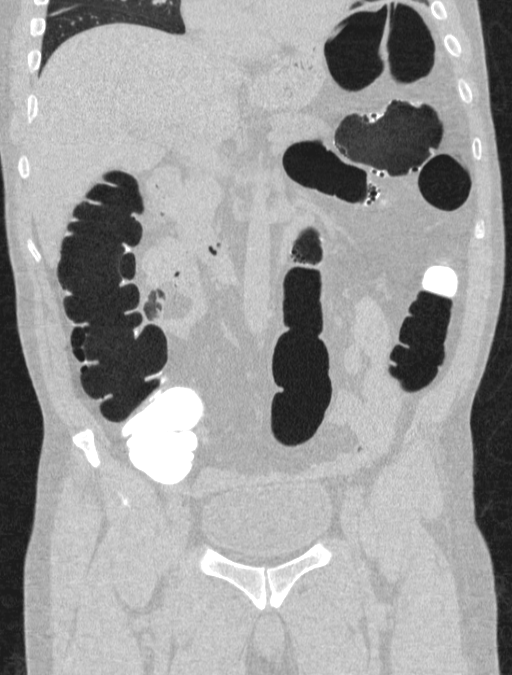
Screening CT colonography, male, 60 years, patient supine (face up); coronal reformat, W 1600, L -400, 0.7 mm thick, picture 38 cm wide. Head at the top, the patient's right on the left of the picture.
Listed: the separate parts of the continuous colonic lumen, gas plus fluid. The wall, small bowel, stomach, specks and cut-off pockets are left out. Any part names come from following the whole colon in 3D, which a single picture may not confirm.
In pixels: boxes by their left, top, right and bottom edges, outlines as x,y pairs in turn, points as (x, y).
Colon lumen: 10 pieces.
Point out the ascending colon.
On the patient's right, outline (111,172,134,180,142,207,129,214,140,226,138,241,120,243,134,265,132,277,118,285,134,284,138,293,134,307,123,313,140,315,131,328,136,340,146,326,158,327,166,355,161,368,143,377,158,384,118,420,101,410,110,391,96,398,84,388,82,367,99,363,81,361,73,351,74,329,89,323,68,316,64,298,72,293,59,277,75,210,86,202,100,204,87,196,97,185,115,186,106,179), 4.8 cm wide, gas, with bright residue at its wall.
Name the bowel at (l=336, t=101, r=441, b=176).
Transverse colon, 4.3 cm wide, a trace of fluid.
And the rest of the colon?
Cecum, on the patient's right, (l=123, t=388, r=201, b=483), 3.8 cm wide, fluid-filled, almost no gas, tagged (1150 HU).
Sigmoid colon, on the patient's left, (l=272, t=268, r=330, b=444), 4.1 cm wide, gas-filled, no fluid.
Sigmoid colon, on the patient's left, outline (301,142,319,142,343,164,364,171,364,196,350,201,293,179,285,169,283,158,290,146), 3.2 cm wide, gas-filled, no fluid.
Sigmoid colon, on the patient's left, (l=286, t=230, r=320, b=263), 1.8 cm wide, a trace of fluid.
Splenic flexure, on the patient's left, (l=325, t=5, r=386, b=89), 3.8 cm wide, no fluid.
Descending colon running into the splenic flexure, on the patient's left, (l=388, t=4, r=433, b=81), 3.3 cm wide, gas-filled, no fluid.
Descending colon near the sigmoid colon, on the patient's left, outline (434,266,450,268,456,278,455,294,445,298,450,300,450,306,442,342,443,357,435,375,426,384,409,390,391,373,391,367,398,364,391,354,397,346,410,348,400,339,401,328,406,318,413,316,410,307,421,292,436,294,423,285,426,271), 3.0 cm wide, fluid fills about 20%, tagged (1170 HU), fluid at (l=423, t=266, r=456, b=297).
Descending colon, on the patient's left, (l=419, t=155, r=470, b=209), 3.5 cm wide, gas only.